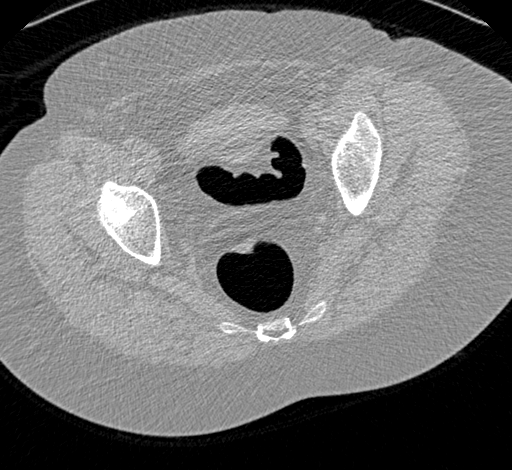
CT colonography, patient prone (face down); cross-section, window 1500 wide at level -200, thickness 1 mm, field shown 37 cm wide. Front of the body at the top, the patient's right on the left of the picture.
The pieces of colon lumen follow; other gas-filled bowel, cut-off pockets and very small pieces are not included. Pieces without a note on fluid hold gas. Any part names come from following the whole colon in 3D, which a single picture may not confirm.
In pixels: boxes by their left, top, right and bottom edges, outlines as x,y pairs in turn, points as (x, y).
The slice lies about 10 cm below the top of the iliac crests. Colon lumen: 2 pieces.
1. Colon, across the midline: outline (279,137,293,144,301,158,298,167,303,168,304,179,296,195,265,202,231,204,217,200,201,188,196,176,202,168,214,166,231,173,234,179,242,174,256,179,270,174,280,179,282,171,272,165,272,159,279,158,280,153,271,149); 2.0 cm wide.
2. Colon, near the midline: (l=217, t=243, r=292, b=311); 4.2 cm wide.
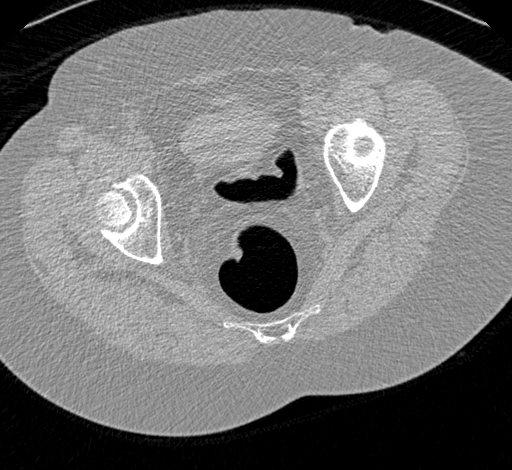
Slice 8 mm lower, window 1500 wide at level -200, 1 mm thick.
2 separate pieces of colon lumen.
1. Colon, near the midline: outline (287,151,292,155,289,158,293,159,296,172,294,187,285,198,233,200,221,195,216,190,215,187,220,182,226,185,238,180,256,181,262,176,280,179,284,172,276,162,281,159,279,158,284,158); 1.6 cm wide.
2. Colon, near the midline: (l=219, t=226, r=297, b=312); 4.4 cm wide.
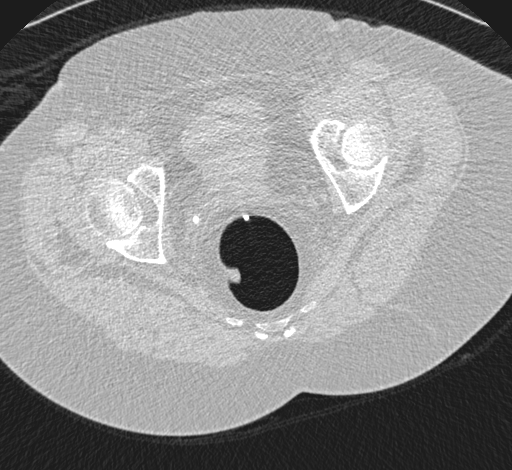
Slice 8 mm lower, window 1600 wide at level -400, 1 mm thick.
One piece of colon lumen.
1. Colon, near the midline: (l=220, t=216, r=297, b=310); 4.3 cm wide.